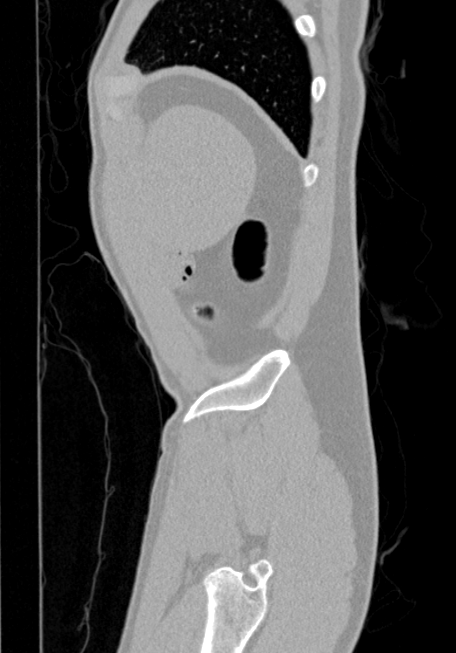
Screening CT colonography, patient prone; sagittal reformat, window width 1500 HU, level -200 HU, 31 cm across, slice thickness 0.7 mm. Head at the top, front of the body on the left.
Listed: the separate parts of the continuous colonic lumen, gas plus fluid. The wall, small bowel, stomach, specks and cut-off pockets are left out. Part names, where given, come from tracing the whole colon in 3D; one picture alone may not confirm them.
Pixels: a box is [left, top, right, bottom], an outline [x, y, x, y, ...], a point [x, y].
The plane lies 12 cm left of the midline. Colon lumen: one piece.
1. Descending colon: [233, 221, 265, 280]; 2.1 cm wide; no fluid.